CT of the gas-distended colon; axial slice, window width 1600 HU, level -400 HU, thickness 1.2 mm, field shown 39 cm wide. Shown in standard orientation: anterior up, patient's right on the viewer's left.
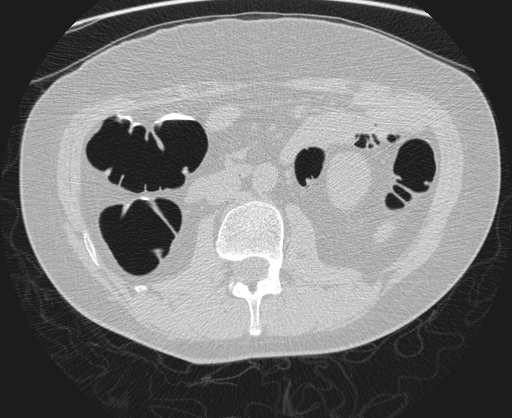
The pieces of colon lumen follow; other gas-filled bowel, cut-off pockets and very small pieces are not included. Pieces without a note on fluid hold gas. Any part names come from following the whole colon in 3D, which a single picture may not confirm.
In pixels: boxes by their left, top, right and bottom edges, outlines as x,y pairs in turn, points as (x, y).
The fluid lies against the front wall of the bowel, so the patient is prone.
Level: about 9 cm above the top of the iliac crests. 6 separate pieces of colon lumen.
1. Loop of colon, on the patient's right: (l=86, t=114, r=207, b=192); 3.2 cm wide; under 5% fluid, contrast-tagged, about 1000 HU, up to 8 mm deep, fluid at (l=157, t=114, r=194, b=124).
2. Loop of colon, on the patient's right: (l=100, t=200, r=173, b=274); 3.5 cm wide.
3. Loop of colon, on the patient's right: outline (156,199,168,200,178,207,180,212,180,224,177,231,165,217,158,206,158,203,155,200); 1.2 cm wide.
4. Loop of colon, on the patient's left: (l=386, t=194, r=403, b=208); 0.8 cm wide.
5. Loop of colon, on the patient's left: (l=393, t=186, r=410, b=200); 0.5 cm wide.
6. Loop of colon, on the patient's left: (l=394, t=139, r=434, b=191); 2.9 cm wide.
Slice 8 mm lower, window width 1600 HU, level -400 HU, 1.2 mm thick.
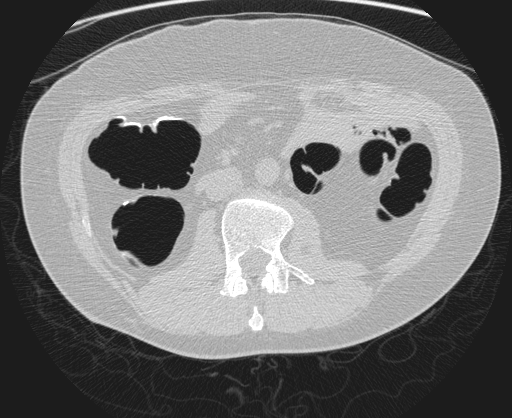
3 separate pieces of colon lumen.
1. Loop of colon, on the patient's right: (l=89, t=116, r=200, b=189); 3.9 cm wide; under 5% fluid, tagged (660 HU), fluid at (l=153, t=116, r=179, b=126) and (l=123, t=122, r=142, b=127).
2. Loop of colon, on the patient's right: (l=112, t=196, r=183, b=265); 4.3 cm wide.
3. Loop of colon, on the patient's left: outline (416,143,422,144,429,152,430,183,427,188,422,189,424,194,422,200,416,201,413,207,402,215,394,215,383,205,380,197,393,179,400,178,396,168,401,155,410,145); 2.4 cm wide.
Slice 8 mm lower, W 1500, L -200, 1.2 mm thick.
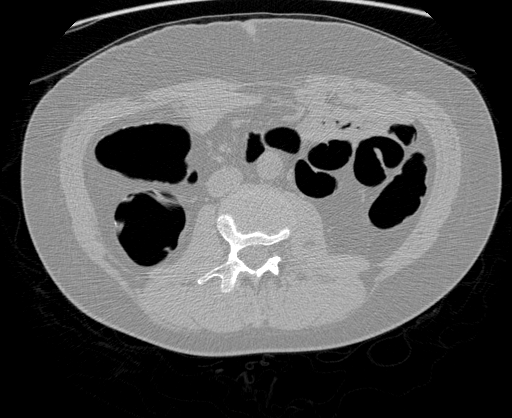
The open lumen of the colon shows in 3 places.
1. Loop of colon, on the patient's right: (l=95, t=124, r=189, b=182); 4.2 cm wide.
2. Loop of colon, on the patient's right: (l=115, t=193, r=184, b=265); 3.8 cm wide.
3. Loop of colon, on the patient's left: outline (415,153,423,157,422,163,426,169,423,180,425,189,418,197,417,207,392,226,382,228,375,225,371,221,369,210,383,190,403,172,404,164); 2.8 cm wide.